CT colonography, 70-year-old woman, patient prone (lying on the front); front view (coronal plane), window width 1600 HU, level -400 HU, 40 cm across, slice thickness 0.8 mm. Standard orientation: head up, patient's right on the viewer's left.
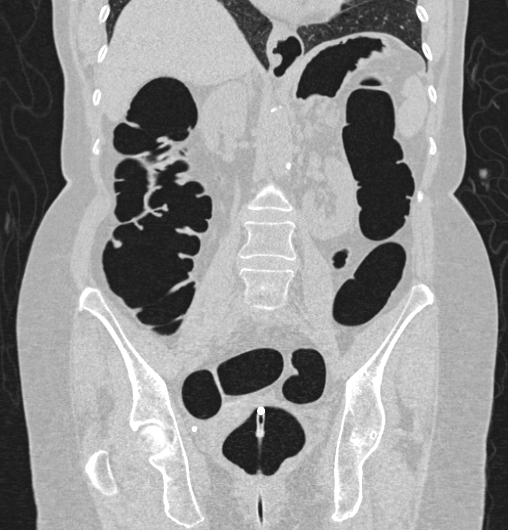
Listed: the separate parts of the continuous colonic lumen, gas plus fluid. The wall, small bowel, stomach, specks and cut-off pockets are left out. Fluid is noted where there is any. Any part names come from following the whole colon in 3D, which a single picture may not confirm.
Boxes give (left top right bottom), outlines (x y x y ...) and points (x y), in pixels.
The open lumen of the colon shows in 10 places.
1. Ascending colon, on the patient's right: outline (177 161 187 167 173 181 198 183 202 191 194 195 207 195 211 209 205 230 174 228 196 236 199 247 193 255 176 254 190 259 192 267 167 294 191 282 194 291 184 313 171 320 180 320 174 332 162 334 154 329 159 324 138 317 141 306 129 306 110 288 103 254 108 241 114 249 122 246 114 236 118 226 133 223 142 230 140 219 169 210 166 203 152 208 149 200 163 186 156 170); 5.0 cm wide.
2. Hepatic flexure running into the ascending colon, on the patient's right: outline (159 78 175 79 186 87 196 108 193 127 186 128 188 133 183 139 174 140 165 134 158 136 155 141 161 143 155 148 169 147 153 156 153 160 148 157 152 153 148 149 136 153 118 150 114 145 116 127 123 123 141 128 126 117 131 102 147 83); 4.4 cm wide.
3. Transverse colon, on the patient's right: (115 159 147 221); 2.0 cm wide.
4. Sigmoid colon, on the patient's right: (182 370 220 418); 2.8 cm wide.
5. Sigmoid colon, near the midline: (218 349 282 394); 3.0 cm wide.
6. Rectum, near the midline: outline (264 407 281 409 290 414 304 435 301 448 285 457 277 469 268 475 259 466 255 473 248 473 223 453 227 437 245 423 255 409 254 436 257 451 261 452 265 436); 3.0 cm wide; gas-filled; some tagged residue lies along the wall.
7. Sigmoid colon, on the patient's left: (283 349 325 403); 2.3 cm wide.
8. Sigmoid-descending junction, on the patient's left: outline (387 242 399 245 405 255 395 287 382 307 369 319 356 324 339 322 334 317 333 308 341 286 347 280 354 279 365 258); 3.3 cm wide.
9. Descending colon near the left colic (splenic) flexure, on the patient's left: (342 89 413 239); 3.9 cm wide.
10. Descending colon near the left colic (splenic) flexure, on the patient's left: (361 79 379 85); 0.5 cm wide.